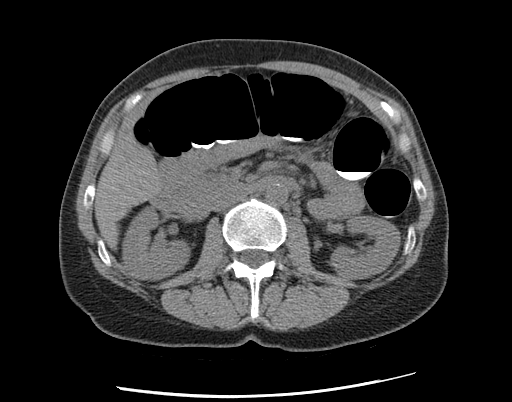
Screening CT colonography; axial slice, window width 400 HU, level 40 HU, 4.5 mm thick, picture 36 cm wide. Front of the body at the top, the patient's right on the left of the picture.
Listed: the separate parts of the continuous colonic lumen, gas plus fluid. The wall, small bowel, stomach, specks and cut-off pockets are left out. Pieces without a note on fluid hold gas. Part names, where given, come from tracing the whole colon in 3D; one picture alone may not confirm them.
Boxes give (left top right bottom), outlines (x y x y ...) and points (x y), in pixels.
The fluid lies against the posterior wall of the bowel, so the patient is supine (lying on the back).
The slice lies about 8 cm above the top of the iliac crests. Colon lumen: 6 pieces.
| Part | Side | Place | Width | Content |
| --- | --- | --- | --- | --- |
| ascending colon near the hepatic flexure | on the patient's right | (136 121 148 140) | 0.7 cm | gas |
| hepatic flexure | on the patient's right | (146 75 257 154) | 4.3 cm | gas, with bright residue at its wall |
| transverse colon near the hepatic flexure | near the midline | outline (252 76 260 77 260 87 262 89 265 83 268 83 269 96 275 118 274 134 265 132 261 127 262 98 261 97 259 99 257 110 254 95 249 82 249 79) | 1.0 cm | gas |
| transverse colon near the hepatic flexure | on the patient's left | (272 74 341 138) | 3.7 cm | gas, with bright residue at its wall |
| transverse colon | on the patient's left | (334 119 380 178) | 3.2 cm | about 10% fluid, contrast-tagged, about 830 HU, up to 7 mm deep, fluid at (337 169 368 178) |
| descending colon | on the patient's left | (365 170 409 213) | 2.9 cm | gas |